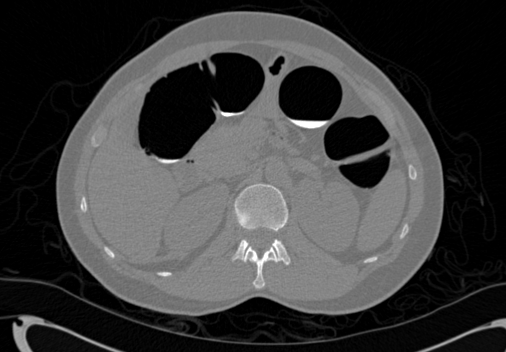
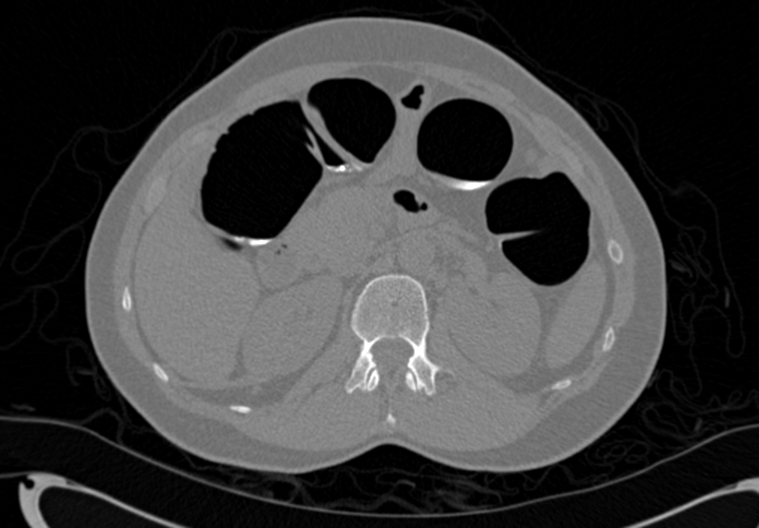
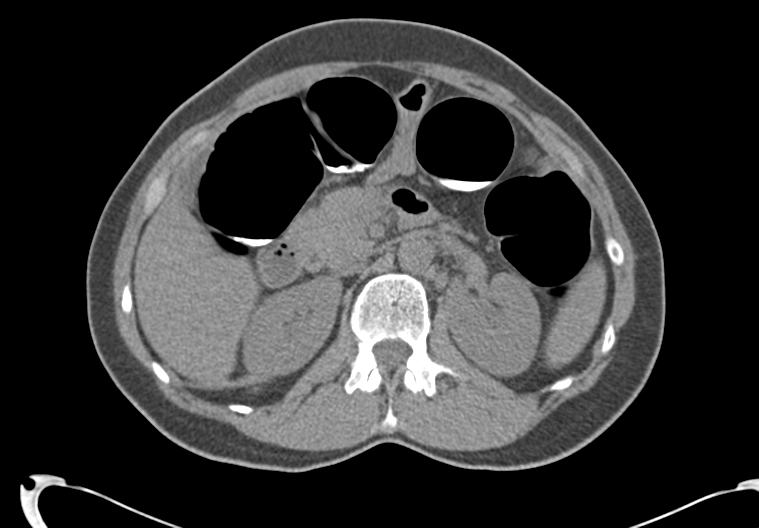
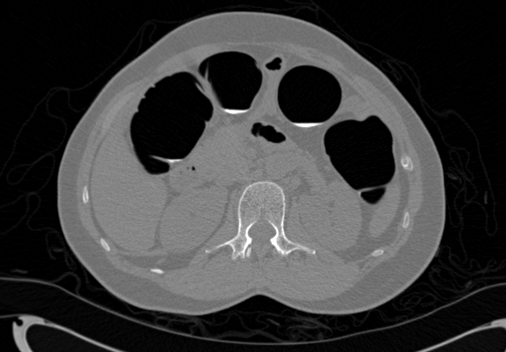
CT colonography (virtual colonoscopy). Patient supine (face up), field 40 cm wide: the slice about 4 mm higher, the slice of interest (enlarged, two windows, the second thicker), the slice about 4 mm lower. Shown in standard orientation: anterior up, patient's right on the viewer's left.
Height: about 10 cm above the top of the iliac crests.
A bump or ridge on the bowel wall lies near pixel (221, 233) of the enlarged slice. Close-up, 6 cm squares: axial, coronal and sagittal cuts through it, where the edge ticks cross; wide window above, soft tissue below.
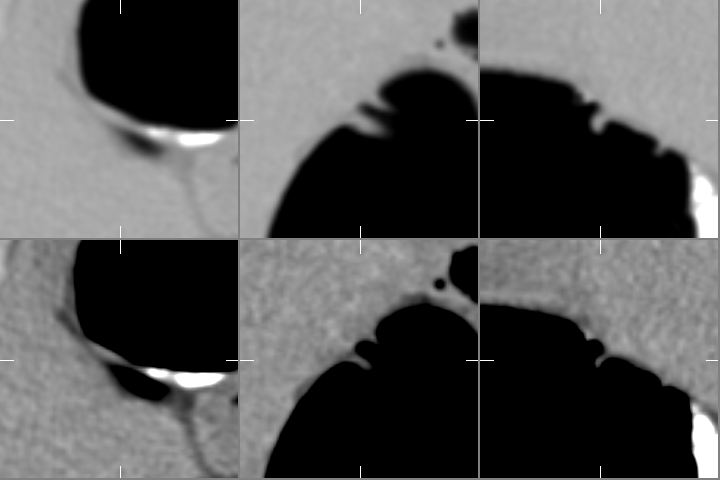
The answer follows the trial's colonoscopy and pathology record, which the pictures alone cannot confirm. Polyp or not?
Probably not a polyp: none was recorded in this colon on CT or at same-day colonoscopy.